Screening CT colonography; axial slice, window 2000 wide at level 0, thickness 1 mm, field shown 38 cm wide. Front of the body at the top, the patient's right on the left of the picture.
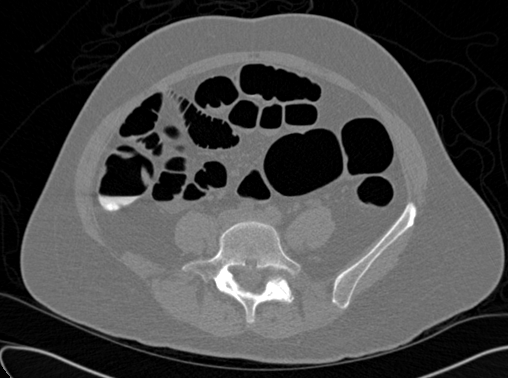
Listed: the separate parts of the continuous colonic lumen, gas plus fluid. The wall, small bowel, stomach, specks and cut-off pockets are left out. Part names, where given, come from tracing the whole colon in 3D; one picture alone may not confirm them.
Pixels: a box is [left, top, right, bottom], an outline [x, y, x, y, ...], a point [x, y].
The fluid lies against the posterior wall of the bowel, so the patient is supine (lying on the back).
Height: about 2 cm below the iliac crests. 5 separate pieces of colon lumen.
1. Ascending colon, on the patient's right: outline [137, 154, 147, 159, 152, 168, 151, 175, 144, 165, 140, 167, 140, 180, 144, 190, 128, 204, 123, 204, 118, 209, 107, 210, 98, 197, 102, 179, 108, 170, 106, 164, 108, 158, 115, 155, 125, 160]; 2.9 cm wide; fluid fills about 20%, tagged bright, near 600 HU, up to 13 mm deep, fluid at [98, 193, 138, 210].
2. Transverse colon, near the midline: [240, 64, 320, 100]; 2.1 cm wide; no fluid.
3. Sigmoid colon, on the patient's left: [264, 129, 342, 195]; 4.5 cm wide; gas-filled, no fluid.
4. Sigmoid colon, on the patient's left: [342, 118, 392, 174]; 3.4 cm wide; gas-filled, no fluid.
5. Junction of the sigmoid and descending colon, on the patient's left: [358, 177, 392, 205]; 2.0 cm wide; gas only.